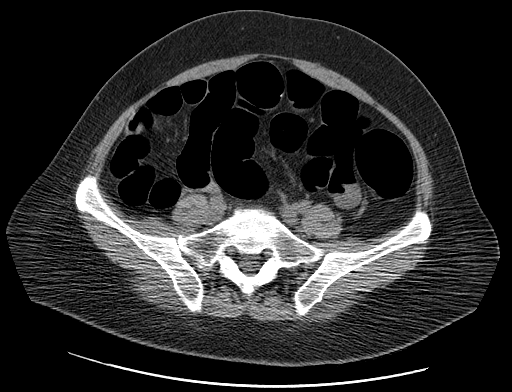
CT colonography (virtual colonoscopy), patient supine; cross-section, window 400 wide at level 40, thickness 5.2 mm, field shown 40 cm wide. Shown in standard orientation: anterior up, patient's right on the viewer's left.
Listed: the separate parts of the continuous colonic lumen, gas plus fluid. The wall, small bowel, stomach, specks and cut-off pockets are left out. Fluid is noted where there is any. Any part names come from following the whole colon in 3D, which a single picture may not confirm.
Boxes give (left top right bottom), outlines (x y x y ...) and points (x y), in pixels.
The slice lies about 4 cm below the iliac crests. Colon lumen: 3 pieces.
1. Sigmoid colon, near the midline: (212 110 263 196); 2.7 cm wide.
2. Sigmoid colon, near the midline: (238 63 282 107); 2.5 cm wide.
3. Sigmoid-descending junction, on the patient's left: (358 130 411 196); 4.0 cm wide.
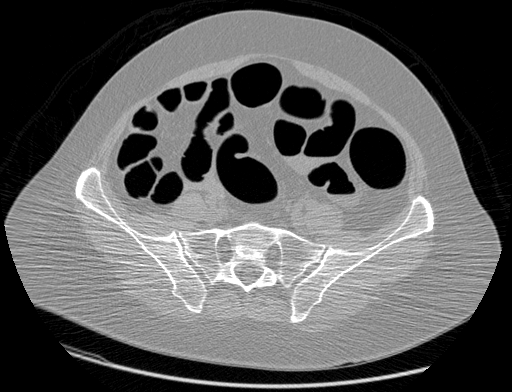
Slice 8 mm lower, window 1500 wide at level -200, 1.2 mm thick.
The open lumen of the colon shows in 4 places.
1. Sigmoid colon, near the midline: outline (233 135 241 136 247 144 245 151 235 152 233 156 236 159 251 158 262 164 272 175 276 193 271 199 262 202 245 201 232 194 221 181 217 170 217 154 222 144); 3.2 cm wide.
2. Sigmoid colon, near the midline: (231 63 281 106); 3.2 cm wide.
3. Sigmoid colon, on the patient's left: (280 86 324 118); 2.3 cm wide.
4. Sigmoid-descending junction, on the patient's left: (350 128 405 188); 4.0 cm wide.
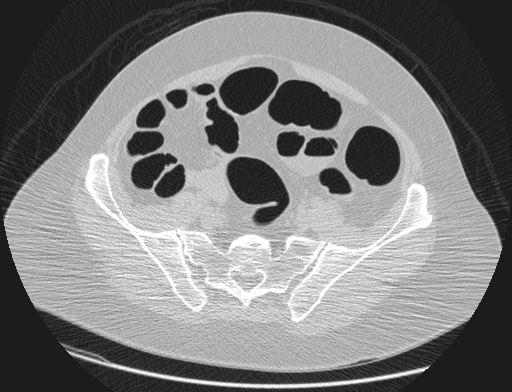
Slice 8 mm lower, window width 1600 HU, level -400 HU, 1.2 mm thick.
Colon lumen: 4 pieces.
1. Sigmoid colon, near the midline: (220 68 277 114); 3.2 cm wide.
2. Sigmoid colon near the rectum, near the midline: outline (240 157 256 159 266 164 276 173 285 189 287 204 269 221 260 222 254 217 260 209 276 206 279 203 277 201 247 202 237 195 230 183 228 166); 3.3 cm wide.
3. Sigmoid colon, on the patient's left: (269 80 340 129); 3.4 cm wide.
4. Sigmoid-descending junction, on the patient's left: (346 126 399 184); 4.0 cm wide.